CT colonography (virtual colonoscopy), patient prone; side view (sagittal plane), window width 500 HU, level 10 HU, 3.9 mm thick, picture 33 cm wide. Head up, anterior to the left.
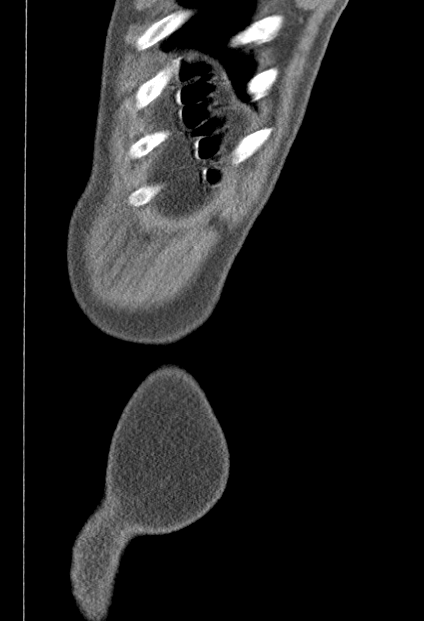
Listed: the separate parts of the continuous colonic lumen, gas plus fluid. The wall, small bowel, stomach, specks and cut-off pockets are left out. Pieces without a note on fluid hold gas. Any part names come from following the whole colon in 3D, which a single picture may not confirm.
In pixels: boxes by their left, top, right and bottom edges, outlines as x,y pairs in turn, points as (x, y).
The plane lies 17 cm left of the midline. The open lumen of the colon shows in 4 places.
Descending colon near the left colic (splenic) flexure at (l=182, t=87, r=199, b=102): 1.1 cm wide. Descending colon near the left colic (splenic) flexure at (l=184, t=107, r=202, b=124): 1.1 cm wide. Descending colon at (l=196, t=125, r=210, b=133): 0.5 cm wide. Descending colon at (l=200, t=138, r=214, b=156): 0.9 cm wide.